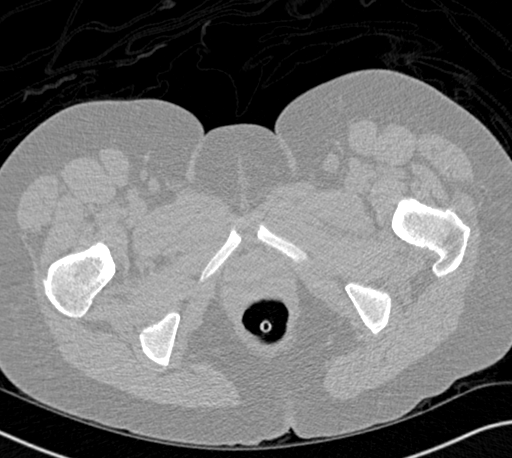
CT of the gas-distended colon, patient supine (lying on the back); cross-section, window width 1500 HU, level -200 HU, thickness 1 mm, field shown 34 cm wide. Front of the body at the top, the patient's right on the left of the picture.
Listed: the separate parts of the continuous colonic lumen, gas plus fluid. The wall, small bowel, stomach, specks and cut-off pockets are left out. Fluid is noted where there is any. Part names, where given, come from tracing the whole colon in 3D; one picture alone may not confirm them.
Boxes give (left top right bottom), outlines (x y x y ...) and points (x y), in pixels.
Height: about 17 cm below the iliac crests. Colon lumen: one piece.
Rectum, near the midline, at (243 301 287 341): 1.4 cm wide.